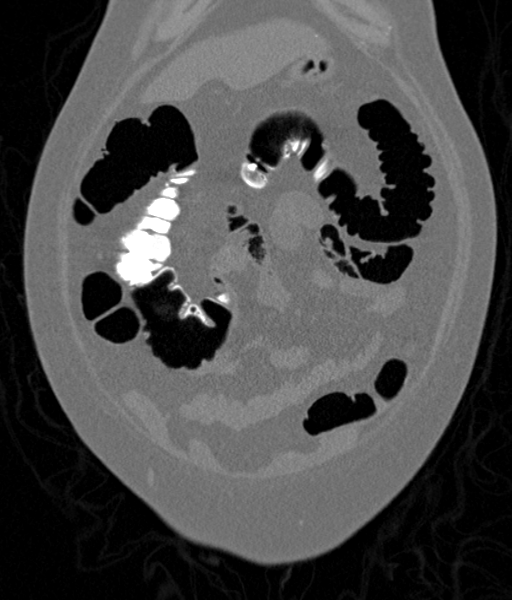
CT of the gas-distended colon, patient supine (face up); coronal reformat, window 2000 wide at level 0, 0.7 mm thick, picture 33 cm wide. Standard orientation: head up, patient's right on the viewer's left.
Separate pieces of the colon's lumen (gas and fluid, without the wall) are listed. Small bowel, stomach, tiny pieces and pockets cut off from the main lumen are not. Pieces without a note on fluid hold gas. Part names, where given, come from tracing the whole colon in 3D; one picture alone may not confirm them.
In pixels: boxes by their left, top, right and bottom edges, outlines as x,y pairs in turn, points as (x, y).
The open lumen of the colon shows in 10 places.
Ascending colon near the right colic (hepatic) flexure, on the patient's right, at (l=74, t=200, r=93, b=224): 1.1 cm wide. Right colic (hepatic) flexure running into the ascending colon, on the patient's right, at outline (162,106,177,109,187,121,196,159,178,170,178,162,170,163,165,171,150,174,144,184,109,210,98,211,82,194,81,185,95,163,110,154,106,144,114,126,130,118,150,126,149,118): 3.5 cm wide. Cecum-ascending junction, on the patient's right, at (l=82, t=272, r=120, b=319): 2.3 cm wide. Cecum-ascending junction, on the patient's right, at (l=96, t=308, r=138, b=341): 2.0 cm wide. Transverse colon near the right colic (hepatic) flexure, on the patient's right, at outline (188,171,194,172,186,175,185,182,168,187,176,190,172,199,178,212,169,222,167,232,147,227,142,230,168,239,167,257,152,262,170,267,175,276,173,284,188,298,187,306,181,306,179,312,184,315,191,304,199,306,206,298,225,294,229,298,230,318,212,356,195,367,173,367,154,354,148,341,151,331,145,329,147,319,133,295,137,286,121,278,117,264,119,254,129,251,121,239,150,215,147,207,163,197,165,184,176,174): 3.4 cm wide, 50% of it is fluid, tagged (1650 HU), fluid at outline (188,171,194,172,185,182,168,187,176,190,172,199,178,212,167,232,142,230,168,239,167,257,152,262,170,267,173,284,188,298,179,312,184,315,191,304,200,304,213,320,204,317,205,322,216,324,212,328,194,317,175,316,183,296,167,291,168,273,135,290,137,286,117,271,119,254,129,251,121,239,150,215,147,207,163,197,165,184) and (l=205, t=296, r=229, b=312). Transverse colon, near the midline, at outline (289,117,293,120,297,118,298,128,293,127,290,129,291,130,289,129,288,135,284,136,285,139,278,145,275,144,273,146,273,151,277,152,278,155,276,162,272,165,271,163,263,161,260,156,255,156,251,147,255,131,264,124,269,123,272,119,275,121,278,119,275,122,281,124,283,120,289,120): 1.5 cm wide. Transverse colon, on the patient's left, at outline (306,121,309,121,308,123,311,123,317,132,320,134,320,146,322,151,322,154,319,159,309,170,303,165,302,162,302,157,311,143,310,134,308,133,306,135,302,128,302,126,305,125): 1.0 cm wide, gas-filled; some tagged residue lies along the wall. Sigmoid colon, on the patient's left, at outline (333,393,342,393,353,402,356,401,356,394,366,394,372,400,374,410,371,414,356,420,343,422,317,433,310,433,304,427,304,421,309,419,309,409,317,400): 2.1 cm wide. Splenic flexure running into the transverse colon, on the patient's left, at outline (380,99,416,135,421,154,430,158,421,170,433,179,426,188,433,194,431,211,424,220,416,218,418,232,392,241,351,235,346,222,339,224,341,213,330,208,337,195,324,197,319,190,334,171,343,172,355,198,369,196,381,216,389,214,381,191,396,184,386,182,383,150,358,120,360,107): 2.6 cm wide. Sigmoid colon near the descending colon, on the patient's left, at (l=375, t=360, r=405, b=398): 1.6 cm wide.